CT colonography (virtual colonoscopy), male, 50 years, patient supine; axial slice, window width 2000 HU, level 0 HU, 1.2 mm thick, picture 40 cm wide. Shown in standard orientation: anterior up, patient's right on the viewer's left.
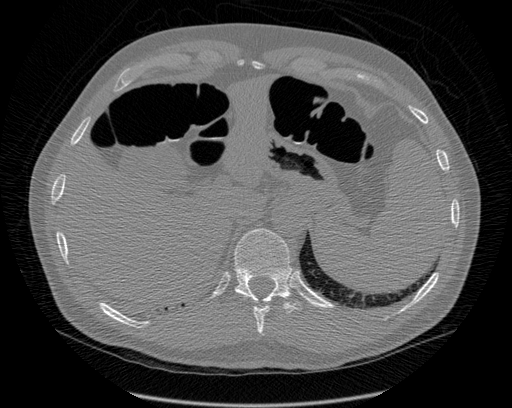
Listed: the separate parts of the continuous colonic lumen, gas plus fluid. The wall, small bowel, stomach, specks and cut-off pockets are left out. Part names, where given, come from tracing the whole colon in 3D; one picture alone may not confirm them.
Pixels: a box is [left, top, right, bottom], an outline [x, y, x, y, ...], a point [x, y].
Height: about 20 cm above the iliac crests. Colon lumen: 5 pieces.
1. Colonic loop, on the patient's right: [91, 113, 114, 146]; 1.6 cm wide; gas only.
2. Colonic loop, on the patient's right: [109, 84, 228, 145]; 4.4 cm wide; gas, with bright residue at its wall.
3. Colonic loop, on the patient's right: [191, 141, 223, 164]; 1.8 cm wide; no fluid.
4. Colonic loop, on the patient's right: outline [222, 118, 226, 123, 227, 131, 225, 135, 203, 136, 199, 134]; 1.1 cm wide; gas-filled, no fluid.
5. Colonic loop, on the patient's left: outline [282, 77, 319, 86, 326, 92, 326, 96, 312, 98, 312, 104, 319, 105, 309, 112, 310, 118, 315, 115, 319, 119, 325, 107, 333, 102, 344, 112, 341, 122, 349, 118, 358, 124, 364, 139, 357, 161, 337, 160, 322, 153, 317, 142, 308, 142, 309, 129, 304, 131, 302, 140, 294, 140, 292, 133, 285, 136, 275, 128, 270, 89]; 3.2 cm wide; no fluid.